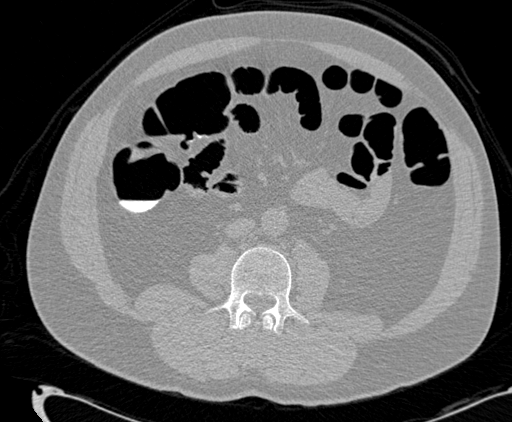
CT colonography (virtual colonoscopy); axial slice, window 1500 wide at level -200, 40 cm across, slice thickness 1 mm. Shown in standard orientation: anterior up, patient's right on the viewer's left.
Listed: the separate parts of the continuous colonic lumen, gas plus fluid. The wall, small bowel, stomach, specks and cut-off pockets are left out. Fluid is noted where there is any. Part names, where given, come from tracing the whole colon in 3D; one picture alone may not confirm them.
In pixels: boxes by their left, top, right and bottom edges, outlines as x,y pairs in turn, points as (x, y).
The fluid lies against the back wall of the bowel, so the patient is supine (face up).
Level: about 5 cm above the iliac crests. Colon lumen: 4 pieces.
Ascending colon, on the patient's right, at (l=113, t=148, r=179, b=211): 3.6 cm wide, about 15% fluid, tagged bright, near 840 HU, up to 11 mm deep, fluid at (l=120, t=198, r=157, b=211). Transverse colon, on the patient's right, at outline (150,108,152,109,166,133,146,133,143,125,143,119,146,111): 1.4 cm wide. Transverse colon, on the patient's right, at (l=156, t=72, r=229, b=139): 4.2 cm wide. Descending colon, on the patient's left, at (l=403, t=108, r=449, b=185): 3.0 cm wide.